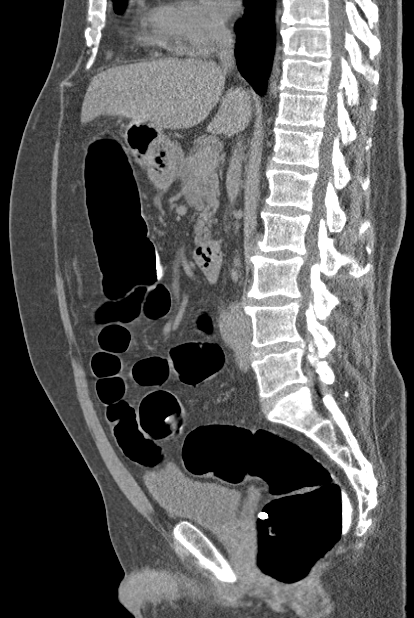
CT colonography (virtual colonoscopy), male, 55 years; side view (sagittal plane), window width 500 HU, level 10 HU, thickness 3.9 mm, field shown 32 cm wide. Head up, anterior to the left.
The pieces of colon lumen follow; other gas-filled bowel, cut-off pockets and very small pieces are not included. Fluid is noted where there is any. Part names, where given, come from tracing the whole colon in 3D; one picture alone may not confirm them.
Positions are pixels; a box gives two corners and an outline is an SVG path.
Position: supine (lying on the back), as the fluid layers on the back side.
The plane lies in the midline. Colon lumen: 5 pieces.
Transverse colon at outline M104 140L117 144L123 153L137 192L144 237L158 255L160 265L159 277L135 282L118 296L105 292V274L87 203L89 150L94 143Z: 4.2 cm wide, under 5% fluid, tagged (470 HU), up to 5 mm deep, fluid at x1=155 y1=255 x2=160 y2=277. Sigmoid colon at outline M158 392H164L172 396L178 406V408H175L162 418L160 427L165 429L163 435H156L146 431L141 424L140 407L143 400L147 396Z: 2.1 cm wide. Sigmoid colon at x1=172 y1=344 x2=222 y2=383: 2.4 cm wide. Sigmoid colon near the rectum at outline M210 426L242 429L252 439L259 431L282 439L307 454L329 480L274 493L267 480L249 470L236 482L213 470L193 472L185 464V441L198 428Z: 3.8 cm wide. Rectum at x1=259 y1=486 x2=351 y2=581: 4.7 cm wide, 5% of it is fluid, contrast-tagged, about 630 HU, up to 10 mm deep, fluid at x1=339 y1=488 x2=351 y2=535.